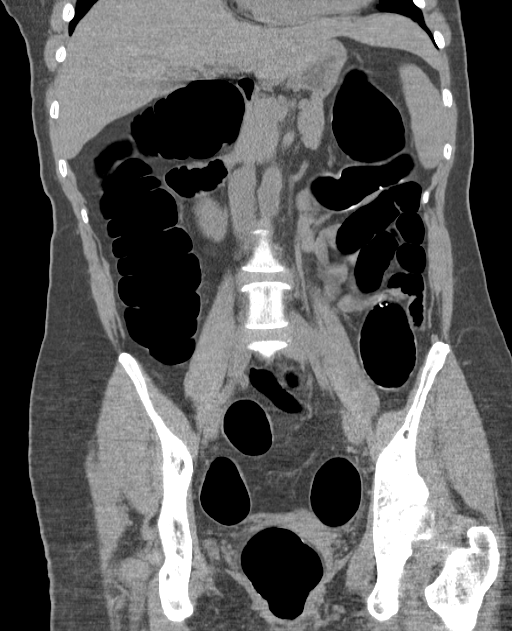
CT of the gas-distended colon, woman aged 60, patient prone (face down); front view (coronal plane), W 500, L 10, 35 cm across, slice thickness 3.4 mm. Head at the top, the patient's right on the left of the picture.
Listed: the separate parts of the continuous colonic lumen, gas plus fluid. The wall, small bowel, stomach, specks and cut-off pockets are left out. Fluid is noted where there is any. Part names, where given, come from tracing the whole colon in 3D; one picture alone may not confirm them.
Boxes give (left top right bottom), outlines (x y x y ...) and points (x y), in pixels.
The open lumen of the colon shows in 9 places.
1. Ascending colon, on the patient's right: outline (132 160 148 170 126 181 146 177 157 181 143 193 163 190 173 199 176 213 176 221 159 231 183 231 190 241 189 249 183 253 197 260 199 281 192 289 198 296 195 327 192 334 180 339 191 341 192 350 179 362 164 362 132 336 126 311 142 308 139 303 125 302 119 291 120 281 135 274 120 271 119 260 129 255 114 252 114 243 123 234 111 235 109 223 114 218 106 216 103 202 106 183 124 163); 4.1 cm wide.
2. Transverse colon running into the hepatic flexure, on the patient's right: (134 80 242 158); 4.3 cm wide.
3. Sigmoid colon, on the patient's right: (201 458 248 523); 3.0 cm wide.
4. Sigmoid colon, near the midline: (225 401 270 453); 2.8 cm wide.
5. Rectum, near the midline: (243 530 321 617); 4.3 cm wide.
6. Sigmoid colon, on the patient's left: (311 460 359 524); 3.3 cm wide.
7. Transverse colon, on the patient's left: outline (398 160 406 161 408 166 396 180 379 184 347 207 329 207 320 200 315 189 319 181 328 178 339 181 346 169 384 168); 2.1 cm wide.
8. Descending colon running into the splenic flexure, on the patient's left: (333 77 402 159); 4.4 cm wide.
9. Descending colon near the sigmoid colon, on the patient's left: (361 306 414 385); 3.6 cm wide.